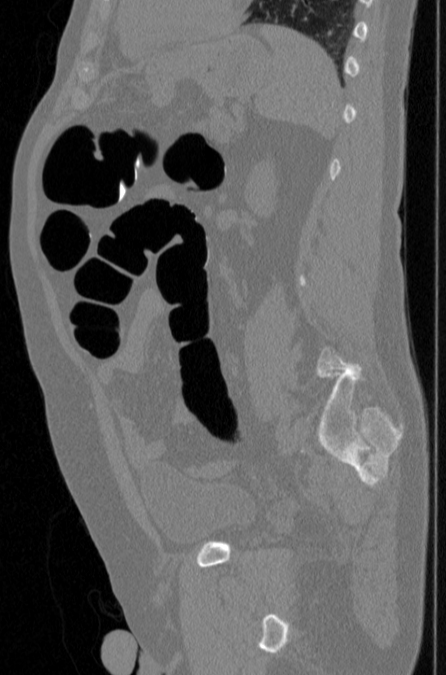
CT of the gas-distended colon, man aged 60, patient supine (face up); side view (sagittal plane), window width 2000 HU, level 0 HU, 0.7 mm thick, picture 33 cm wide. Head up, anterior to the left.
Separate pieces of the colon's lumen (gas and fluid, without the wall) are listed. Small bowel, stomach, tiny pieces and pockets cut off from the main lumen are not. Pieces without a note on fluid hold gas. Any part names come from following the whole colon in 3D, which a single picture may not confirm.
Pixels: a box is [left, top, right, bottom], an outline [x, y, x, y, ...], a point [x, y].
The plane lies 5 cm left of the midline. 6 separate pieces of colon lumen.
Sigmoid colon at [41, 210, 88, 270]: 3.5 cm wide. Transverse colon at [43, 126, 155, 207]: 4.2 cm wide, under 5% fluid, contrast-tagged, about 990 HU, up to 6 mm deep, fluid at [117, 183, 124, 200]. Sigmoid colon at [70, 303, 118, 357]: 2.8 cm wide. Sigmoid colon at [75, 258, 131, 303]: 2.8 cm wide. Sigmoid colon at outline [154, 199, 167, 201, 171, 208, 186, 208, 208, 239, 204, 242, 208, 257, 202, 266, 207, 330, 202, 338, 213, 344, 226, 396, 234, 411, 232, 438, 211, 432, 189, 408, 183, 395, 180, 350, 193, 341, 177, 340, 172, 334, 170, 313, 182, 304, 168, 302, 157, 282, 159, 257, 182, 244, 182, 236, 175, 233, 155, 252, 144, 248, 146, 265, 137, 275, 98, 253, 104, 236, 116, 237, 110, 228, 118, 217]: 3.5 cm wide, a trace of fluid. Sigmoid colon at [164, 133, 223, 190]: 3.1 cm wide.